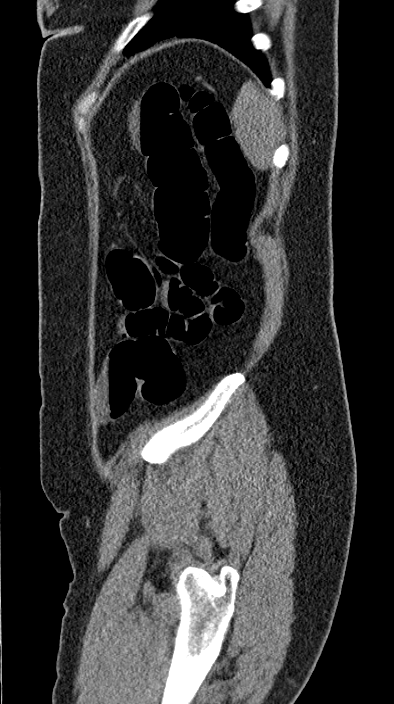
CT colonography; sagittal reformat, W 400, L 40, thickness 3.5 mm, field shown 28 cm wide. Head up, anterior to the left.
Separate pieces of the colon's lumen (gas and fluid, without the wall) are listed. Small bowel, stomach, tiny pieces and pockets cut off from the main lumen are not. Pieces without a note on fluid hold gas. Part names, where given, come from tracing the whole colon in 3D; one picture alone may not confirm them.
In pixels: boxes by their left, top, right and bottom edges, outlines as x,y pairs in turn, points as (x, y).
Patient prone (lying on the front): fluid settles along the front wall.
The plane lies 13 cm left of the midline. The open lumen of the colon shows in 6 places.
Sigmoid colon near the descending colon at outline (148,337,166,342,183,375,181,389,156,402,143,394,147,381,144,376,134,374,133,394,120,413,90,415,94,409,89,406,88,387,102,373,107,357,111,358,113,349,123,342): 2.8 cm wide, 20% of it is fluid, untagged (30 HU), up to 18 mm deep, fluid at (l=88, t=357, r=112, b=415). Transverse colon at (l=107, t=251, r=153, b=308): 2.5 cm wide. Left colic (splenic) flexure running into the transverse colon at outline (158,84,169,85,175,91,177,107,165,114,178,114,187,126,192,142,187,148,193,150,206,180,206,187,201,190,208,202,208,212,202,215,207,220,206,238,199,253,188,262,169,256,161,248,163,239,155,207,160,185,153,182,149,173,151,155,135,145,129,129,131,108): 3.5 cm wide, 5% of it is fluid, not tagged, about 10 HU, up to 11 mm deep, fluid at (l=128, t=101, r=142, b=146). Descending colon running into the left colic (splenic) flexure at (l=191, t=93, r=211, b=110): 0.9 cm wide. Descending colon near the left colic (splenic) flexure at (l=195, t=103, r=229, b=141): 2.0 cm wide. Descending colon at outline (229,138,238,148,253,184,253,195,242,231,244,251,237,258,224,255,214,242,213,214,222,185,206,148,209,144): 2.4 cm wide.